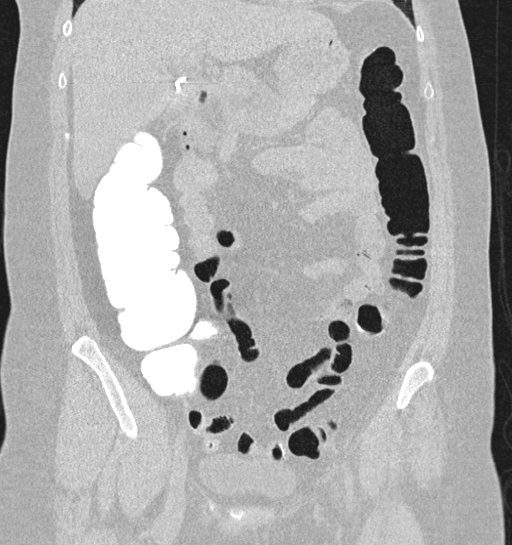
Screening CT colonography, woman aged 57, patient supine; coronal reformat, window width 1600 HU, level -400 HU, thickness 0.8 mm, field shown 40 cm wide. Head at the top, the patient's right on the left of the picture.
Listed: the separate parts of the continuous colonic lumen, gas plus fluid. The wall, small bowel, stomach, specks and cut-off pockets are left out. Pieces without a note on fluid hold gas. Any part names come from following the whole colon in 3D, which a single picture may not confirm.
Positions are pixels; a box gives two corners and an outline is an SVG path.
9 separate pieces of colon lumen.
Ascending colon, on the patient's right, at outline M140 132L155 139L160 155V170L146 186L155 188L166 199L172 216L165 225L171 226L177 236V245L171 251L178 261L170 269L183 271L192 285L195 302L189 329L151 349L134 348L122 336L120 309L109 297L94 226L97 188L122 146L133 143Z: 5.8 cm wide, fluid-filled, almost no gas, contrast-tagged, about 790 HU. Cecum, on the patient's right, at x1=141 y1=344 x2=196 y2=394: 3.6 cm wide, filled with fluid, contrast-tagged, about 1110 HU. Hepatic flexure, on the patient's right, at x1=174 y1=77 x2=187 y2=94: 0.6 cm wide, fluid-filled, almost no gas, tagged (1530 HU). Sigmoid colon, on the patient's right, at x1=201 y1=366 x2=226 y2=399: 1.9 cm wide. Sigmoid colon, on the patient's left, at x1=289 y1=428 x2=318 y2=458: 2.0 cm wide. Sigmoid-descending junction, on the patient's left, at x1=358 y1=305 x2=380 y2=332: 1.7 cm wide, gas-filled; some tagged residue lies along the wall. Descending colon running into the left colic (splenic) flexure, on the patient's left, at outline M381 47L393 52V64L402 74L400 83L391 89L400 94L399 102L406 109L412 128L413 147L404 153L419 158L425 178L428 227L426 232L411 235L425 237L421 245L399 243L406 236L389 232L391 218L382 204L376 174L379 158L373 154L363 128L367 112L366 98L360 90L361 71L365 59Z: 3.7 cm wide. Descending colon near the sigmoid colon, on the patient's left, at outline M391 279L401 280L410 283H419L421 285V289L413 296H411L408 293L409 292L405 288H401L400 285L396 287L392 285L390 282Z: 0.9 cm wide. Descending colon, on the patient's left, at x1=393 y1=258 x2=426 y2=279: 1.4 cm wide.